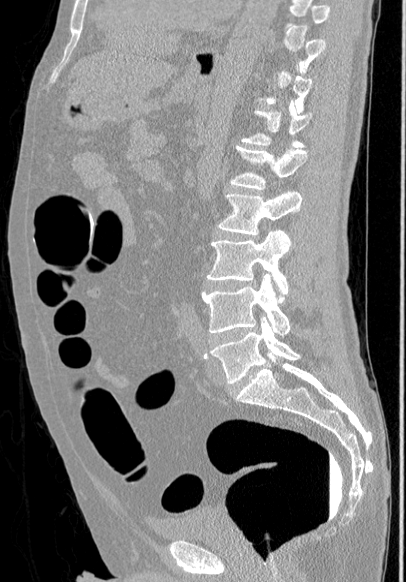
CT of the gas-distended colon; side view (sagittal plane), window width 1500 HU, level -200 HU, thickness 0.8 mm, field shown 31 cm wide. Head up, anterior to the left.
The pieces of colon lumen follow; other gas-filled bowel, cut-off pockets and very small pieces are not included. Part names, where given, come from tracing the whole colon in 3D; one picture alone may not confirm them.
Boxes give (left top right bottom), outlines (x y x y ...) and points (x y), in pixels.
The fluid lies against the posterior wall of the bowel, so the patient is supine (lying on the back).
The plane lies 2 cm left of the midline. 5 separate pieces of colon lumen.
1. Transverse colon: (34 195 89 269); 4.2 cm wide; gas, with bright residue at its wall.
2. Sigmoid colon: outline (95 389 104 390 112 396 143 452 143 459 124 473 115 469 100 454 86 430 82 407 86 394); 3.1 cm wide; no fluid.
3. Sigmoid colon: (127 467 145 481); 0.6 cm wide; gas-filled, no fluid.
4. Sigmoid colon: (162 474 203 512); 2.5 cm wide; gas only.
5. Rectum near the sigmoid colon: outline (235 420 299 433 330 451 341 473 341 498 332 519 296 534 273 550 270 534 264 532 265 559 230 516 226 497 237 480 257 469 270 469 278 462 261 461 228 473 212 463 207 450 212 431); 5.7 cm wide; about 5% fluid, tagged bright, near 990 HU, up to 12 mm deep, fluid at (327 451 342 519).